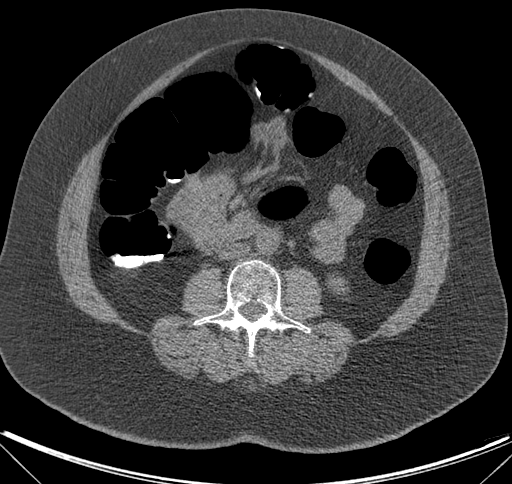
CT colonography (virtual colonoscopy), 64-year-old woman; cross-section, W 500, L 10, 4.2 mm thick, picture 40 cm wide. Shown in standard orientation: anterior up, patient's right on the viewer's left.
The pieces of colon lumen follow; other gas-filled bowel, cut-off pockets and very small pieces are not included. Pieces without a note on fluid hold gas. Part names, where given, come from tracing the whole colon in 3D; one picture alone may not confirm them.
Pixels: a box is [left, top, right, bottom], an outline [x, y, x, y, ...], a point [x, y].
Patient supine (lying on the back): fluid settles along the posterior wall.
Level: about 6 cm above the iliac crests. 7 separate pieces of colon lumen.
Colon, on the patient's right, at outline [209, 74, 227, 77, 248, 102, 241, 145, 233, 150, 207, 149, 204, 161, 191, 171, 184, 166, 176, 181, 171, 181, 168, 169, 163, 168, 163, 183, 152, 186, 154, 193, 139, 210, 120, 213, 107, 209, 101, 197, 103, 183, 125, 184, 115, 176, 103, 174, 107, 153, 112, 145, 118, 145, 116, 136, 122, 124, 150, 100, 160, 99, 186, 135, 166, 93, 186, 79]: 5.2 cm wide. Colon, on the patient's right, at [101, 212, 169, 266]: 3.1 cm wide, fluid fills about 20%, contrast-tagged, about 980 HU, up to 12 mm deep, fluid at [113, 252, 163, 266]. Colon, near the midline, at outline [252, 46, 268, 46, 288, 51, 297, 58, 296, 65, 299, 68, 307, 68, 310, 74, 307, 79, 311, 81, 312, 87, 303, 99, 293, 106, 280, 107, 277, 104, 284, 94, 282, 90, 271, 102, 267, 103, 262, 99, 262, 91, 258, 86, 260, 81, 253, 71, 245, 77, 239, 63, 240, 57, 246, 55]: 3.1 cm wide, gas, with bright residue at its wall. Colon, near the midline, at [262, 189, 301, 216]: 1.9 cm wide. Colon, on the patient's left, at [294, 108, 343, 155]: 3.1 cm wide. Colon, on the patient's left, at [365, 239, 409, 282]: 2.8 cm wide. Colon, on the patient's left, at outline [387, 148, 396, 150, 414, 174, 413, 180, 407, 184, 403, 192, 406, 194, 411, 191, 410, 195, 389, 203, 382, 201, 379, 193, 385, 195, 392, 195, 393, 193, 388, 189, 380, 188, 384, 186, 384, 182, 380, 180, 373, 183, 368, 176, 369, 166, 375, 156]: 2.5 cm wide.
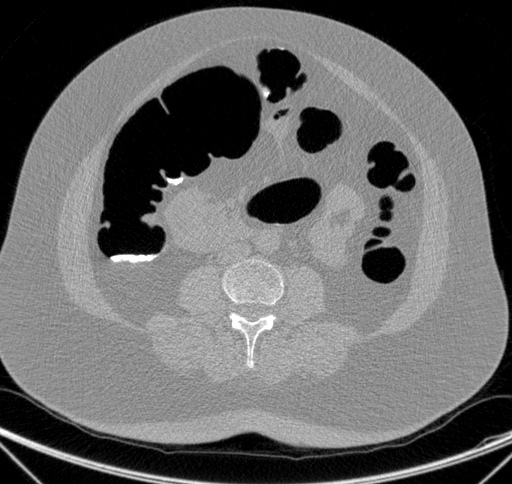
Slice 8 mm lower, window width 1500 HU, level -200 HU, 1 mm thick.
Colon lumen: 8 pieces.
Colon, on the patient's right, at outline [215, 67, 227, 68, 253, 85, 260, 106, 254, 139, 238, 157, 215, 156, 209, 151, 208, 165, 179, 183, 169, 182, 167, 172, 160, 168, 165, 186, 152, 183, 150, 187, 158, 190, 161, 198, 150, 199, 154, 211, 139, 217, 150, 229, 161, 228, 164, 236, 159, 250, 151, 259, 113, 260, 100, 248, 98, 234, 111, 226, 107, 219, 102, 222, 101, 216, 105, 209, 106, 163, 117, 135, 153, 99, 169, 115, 163, 91, 189, 74]: 6.5 cm wide, a little fluid, tagged bright, near 1070 HU, up to 8 mm deep, fluid at [167, 171, 187, 184] and [111, 252, 155, 261]. Colon, on the patient's left, at [248, 178, 319, 222]: 3.1 cm wide. Colon, near the midline, at outline [264, 50, 267, 53, 271, 50, 290, 53, 299, 63, 294, 78, 297, 79, 302, 74, 304, 77, 301, 84, 295, 89, 287, 85, 284, 89, 284, 96, 274, 102, 268, 99, 272, 92, 262, 82, 261, 71, 258, 66, 260, 63, 259, 55]: 2.8 cm wide, gas, with bright residue at its wall. Colon, on the patient's left, at [297, 108, 339, 152]: 2.7 cm wide. Colon, on the patient's left, at [362, 248, 404, 282]: 2.6 cm wide. Colon, on the patient's left, at outline [380, 142, 391, 143, 393, 145, 392, 149, 400, 152, 405, 157, 407, 165, 397, 175, 395, 184, 406, 176, 411, 175, 414, 183, 409, 189, 401, 190, 396, 188, 394, 183, 379, 187, 369, 180, 369, 170, 376, 165, 376, 162, 369, 160, 368, 156, 374, 146]: 2.1 cm wide. Colon, on the patient's left, at [373, 228, 388, 235]: 0.6 cm wide. Colon, on the patient's left, at [381, 197, 391, 220]: 0.7 cm wide.
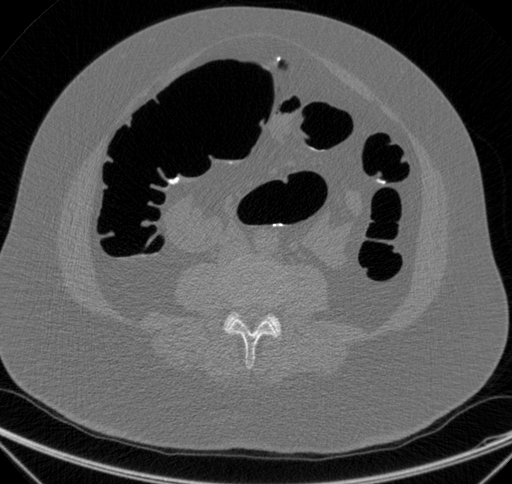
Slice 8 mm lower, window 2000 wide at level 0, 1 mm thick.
The open lumen of the colon shows in 6 places.
Colon, on the patient's right, at outline [221, 60, 254, 64, 270, 75, 272, 102, 266, 121, 257, 123, 255, 142, 242, 158, 208, 154, 208, 168, 191, 180, 170, 183, 157, 166, 166, 184, 148, 186, 164, 199, 146, 204, 159, 216, 139, 225, 155, 227, 143, 251, 157, 236, 162, 244, 152, 252, 108, 253, 101, 241, 115, 232, 100, 233, 97, 227, 108, 188, 103, 167, 114, 161, 108, 150, 117, 131, 130, 128, 133, 114, 149, 101, 159, 104, 158, 94, 181, 76]: 6.9 cm wide, a little fluid, contrast-tagged, about 340 HU, up to 8 mm deep, fluid at [168, 173, 195, 183]. Colon, near the midline, at [238, 172, 326, 229]: 3.4 cm wide, a trace of fluid. Colon, on the patient's left, at [301, 103, 352, 148]: 3.0 cm wide. Colon, on the patient's left, at [359, 241, 401, 280]: 2.4 cm wide. Colon, on the patient's left, at [363, 134, 408, 181]: 2.3 cm wide. Colon, on the patient's left, at [367, 188, 400, 238]: 2.3 cm wide.